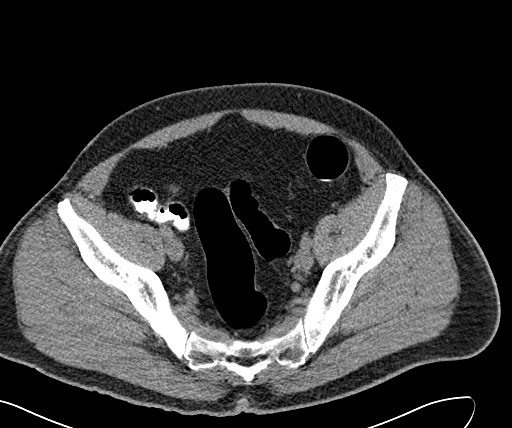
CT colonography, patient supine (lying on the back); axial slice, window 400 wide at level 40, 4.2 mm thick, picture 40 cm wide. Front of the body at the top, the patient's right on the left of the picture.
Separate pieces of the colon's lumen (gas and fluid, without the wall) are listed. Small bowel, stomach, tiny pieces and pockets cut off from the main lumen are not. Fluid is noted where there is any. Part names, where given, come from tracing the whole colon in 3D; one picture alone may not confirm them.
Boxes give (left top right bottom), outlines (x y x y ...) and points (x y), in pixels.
Level: about 9 cm below the top of the iliac crests. The open lumen of the colon shows in 3 places.
Sigmoid colon near the rectum, near the midline, at outline (207 192 219 193 226 200 250 251 252 288 263 300 261 312 253 322 230 323 214 299 207 254 196 220 198 200): 3.5 cm wide. Sigmoid colon, near the midline, at outline (237 185 246 189 247 196 256 203 255 210 265 217 271 227 275 231 282 231 287 236 288 247 284 253 268 259 261 253 250 230 233 207 231 195): 2.1 cm wide. Sigmoid colon, on the patient's left, at (308 137 346 177): 3.0 cm wide.